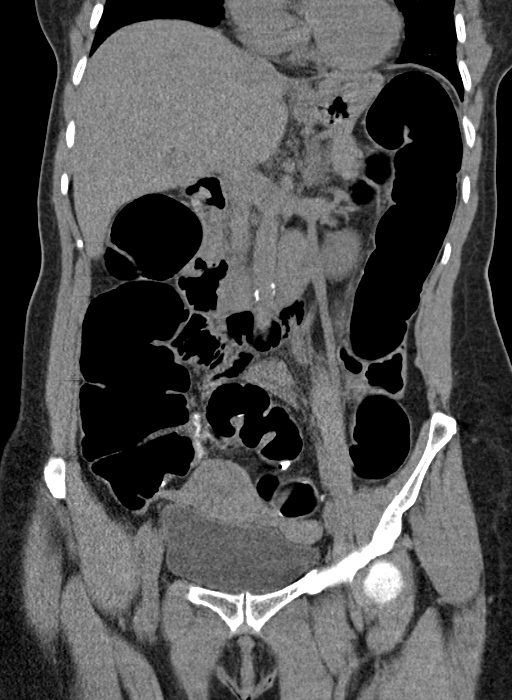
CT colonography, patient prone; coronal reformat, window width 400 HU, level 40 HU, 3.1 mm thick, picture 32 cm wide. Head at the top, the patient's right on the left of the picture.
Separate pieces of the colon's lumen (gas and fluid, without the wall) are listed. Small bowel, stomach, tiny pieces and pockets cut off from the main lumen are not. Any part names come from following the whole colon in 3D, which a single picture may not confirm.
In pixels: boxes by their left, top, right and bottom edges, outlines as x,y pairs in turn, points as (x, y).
The open lumen of the colon shows in 9 places.
1. Ascending colon near the cecum, on the patient's right: (l=81, t=283, r=188, b=458); 4.2 cm wide; gas-filled, no fluid.
2. Cecum near the ascending colon, on the patient's right: outline (173,434,178,439,187,440,191,448,186,470,182,474,164,471,150,496,140,490,132,494,140,503,134,506,122,501,112,482,94,469,94,465,102,459,145,448); 2.6 cm wide; gas-filled, no fluid.
3. Transverse colon running into the hepatic flexure, on the patient's right: outline (109,251,115,253,126,262,126,264,131,270,131,277,121,277,120,275,111,272,106,258); 1.0 cm wide; gas-filled, no fluid.
4. Hepatic flexure, on the patient's right: (l=112, t=195, r=200, b=278); 4.2 cm wide; gas-filled, no fluid.
5. Sigmoid colon, near the midline: outline (224,385,238,385,241,389,251,385,262,390,268,402,260,417,263,420,275,408,285,415,300,440,296,455,270,457,265,453,264,450,279,433,277,426,265,430,253,446,245,443,241,435,247,419,244,411,235,412,227,418,233,430,231,434,219,432,209,420,208,411,213,394); 1.8 cm wide; gas only.
6. Sigmoid colon, near the midline: (l=259, t=479, r=273, b=496); 0.8 cm wide; gas-filled, no fluid.
7. Sigmoid colon, near the midline: outline (300,485,304,485,306,488,309,489,309,502,304,510,301,512,296,513,295,515,286,515,283,512,283,508,295,492,295,490); 1.1 cm wide; no fluid.
8. Sigmoid-descending junction, on the patient's left: (l=351, t=399, r=408, b=476); 3.2 cm wide; gas only.
9. Descending colon running into the left colic (splenic) flexure, on the patient's left: outline (409,73,430,77,447,96,460,142,459,165,451,171,454,196,447,227,420,284,416,305,402,320,401,337,390,350,368,356,357,350,353,339,356,296,368,262,378,249,379,224,391,207,399,204,393,197,398,178,397,157,415,141,411,136,415,129,400,121,399,144,383,145,369,132,368,115,386,86); 4.0 cm wide; gas only.